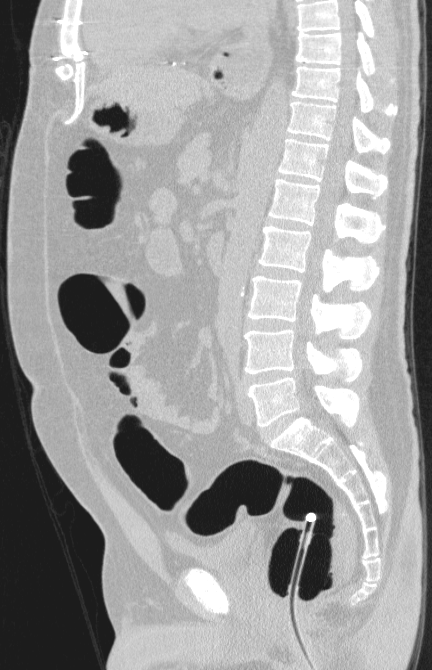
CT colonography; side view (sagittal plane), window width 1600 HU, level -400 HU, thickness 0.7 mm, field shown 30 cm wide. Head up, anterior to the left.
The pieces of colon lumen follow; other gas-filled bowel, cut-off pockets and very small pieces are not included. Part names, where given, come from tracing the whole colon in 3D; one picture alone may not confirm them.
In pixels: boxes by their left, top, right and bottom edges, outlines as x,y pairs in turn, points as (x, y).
Position: supine, as the fluid layers on the posterior side.
The plane lies in the midline. 7 separate pieces of colon lumen.
Transverse colon at (l=59, t=273, r=128, b=352): 3.8 cm wide, gas-filled, no fluid. Transverse colon at (l=67, t=140, r=119, b=228): 2.9 cm wide, no fluid. Sigmoid colon at outline (126,416,138,419,139,426,181,461,186,487,168,509,161,508,137,486,116,455,114,440): 3.2 cm wide, gas only. Transverse colon at outline (128,284,135,287,143,296,143,310,137,318,132,310,126,292,126,286): 1.0 cm wide, no fluid. Sigmoid colon near the rectum at outline (247,460,270,466,281,475,272,507,265,513,250,514,247,506,240,504,233,521,221,530,208,535,193,531,186,519,188,510,227,468): 3.1 cm wide, no fluid. Rectum at outline (288,529,301,531,298,534,298,544,290,578,285,595,282,596,276,593,270,584,269,565,276,542,282,533): 1.6 cm wide, gas only. Rectum at outline (287,477,303,477,317,485,331,500,332,507,350,513,350,519,356,524,357,545,351,576,331,593,319,590,307,599,299,594,308,548,320,517,307,512,302,520,297,520,284,513,293,484,287,482): 3.2 cm wide, fluid fills about 35%, not tagged, about 40 HU, up to 27 mm deep, fluid at (l=320, t=507, r=357, b=593).